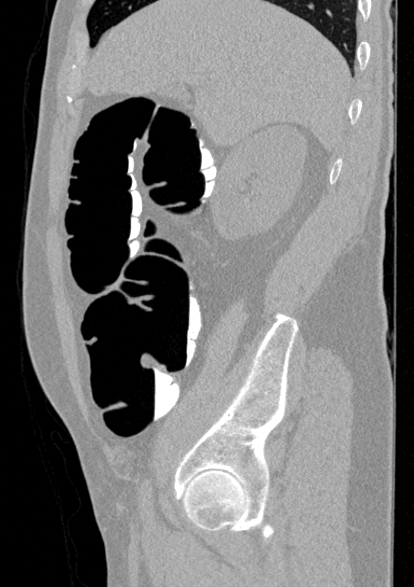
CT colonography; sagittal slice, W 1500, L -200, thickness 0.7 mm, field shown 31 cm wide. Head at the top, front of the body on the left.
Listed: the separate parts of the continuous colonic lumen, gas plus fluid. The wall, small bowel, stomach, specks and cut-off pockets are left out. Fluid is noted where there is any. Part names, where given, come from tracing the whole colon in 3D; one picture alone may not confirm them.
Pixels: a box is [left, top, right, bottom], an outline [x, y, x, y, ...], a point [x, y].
Patient supine (lying on the back): fluid settles along the back wall.
The plane lies 7 cm right of the midline. The open lumen of the colon shows in 4 places.
Transverse colon running into the right colic (hepatic) flexure at outline [139, 97, 154, 103, 141, 137, 135, 138, 134, 147, 127, 154, 134, 160, 129, 175, 140, 194, 136, 237, 139, 248, 131, 257, 128, 254, 115, 280, 98, 292, 87, 292, 72, 273, 68, 240, 74, 235, 68, 233, 65, 224, 70, 204, 82, 203, 70, 198, 68, 191, 70, 180, 78, 178, 72, 175, 74, 164, 80, 163, 74, 158, 74, 151, 95, 115, 116, 103]: 4.9 cm wide, about 5% fluid, tagged (1180 HU), up to 10 mm deep, fluid at [126, 155, 135, 175] and [127, 183, 140, 257]. Stretch from the ascending colon to the cecum at outline [145, 255, 162, 257, 185, 272, 187, 294, 197, 305, 200, 326, 192, 357, 179, 370, 169, 371, 166, 364, 147, 351, 140, 355, 143, 368, 157, 369, 171, 377, 178, 395, 166, 413, 125, 436, 107, 426, 104, 414, 128, 404, 119, 400, 101, 407, 94, 399, 87, 345, 98, 338, 93, 335, 85, 339, 81, 326, 88, 307, 114, 291, 123, 295, 128, 305, 153, 310, 142, 302, 151, 301, 154, 294, 132, 296, 121, 288, 123, 282, 149, 283, 125, 276, 129, 264]: 4.1 cm wide, about 10% fluid, tagged (920 HU), up to 20 mm deep, fluid at [185, 295, 200, 365] and [152, 369, 178, 420]. Right colic (hepatic) flexure running into the ascending colon at [143, 108, 215, 212]: 4.0 cm wide, 10% of it is fluid, contrast-tagged, about 990 HU, up to 14 mm deep, fluid at [197, 138, 215, 199]. Ascending colon at outline [154, 239, 163, 240, 171, 244, 178, 252, 181, 261, 174, 259, 172, 256, 165, 253, 145, 250, 148, 242]: 1.0 cm wide.